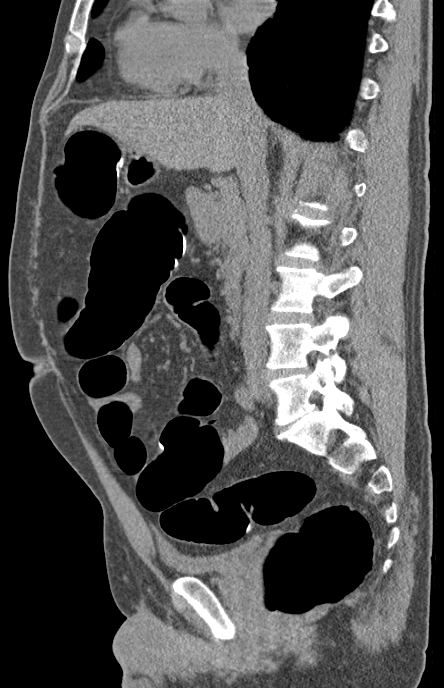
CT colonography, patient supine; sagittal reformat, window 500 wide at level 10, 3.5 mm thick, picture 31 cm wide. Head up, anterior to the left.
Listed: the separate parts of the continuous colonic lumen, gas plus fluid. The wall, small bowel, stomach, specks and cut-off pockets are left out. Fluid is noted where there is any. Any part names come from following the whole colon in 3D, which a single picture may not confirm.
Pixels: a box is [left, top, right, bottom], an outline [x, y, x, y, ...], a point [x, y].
The plane lies 2 cm right of the midline. 6 separate pieces of colon lumen.
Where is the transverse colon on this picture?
[57, 133, 118, 216], 3.9 cm wide, gas, with bright residue at its wall; [62, 302, 73, 315], 0.7 cm wide; transverse colon running into the hepatic flexure, outline [146, 195, 157, 196, 177, 213, 181, 220, 175, 228, 181, 237, 181, 252, 172, 255, 173, 265, 158, 285, 150, 308, 120, 344, 86, 357, 72, 353, 67, 348, 67, 336, 87, 308, 91, 258, 97, 237, 117, 212, 128, 212, 134, 200], 5.5 cm wide, gas-filled; some tagged residue lies along the wall.
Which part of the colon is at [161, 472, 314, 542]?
Sigmoid colon, 3.1 cm wide.
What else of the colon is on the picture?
Cecum, outline [178, 418, 196, 420, 195, 429, 208, 427, 215, 431, 221, 447, 219, 467, 195, 493, 164, 508, 150, 509, 139, 499, 139, 479, 164, 453, 160, 438, 168, 423], 3.9 cm wide.
Rectum, [266, 506, 371, 612], 5.3 cm wide.